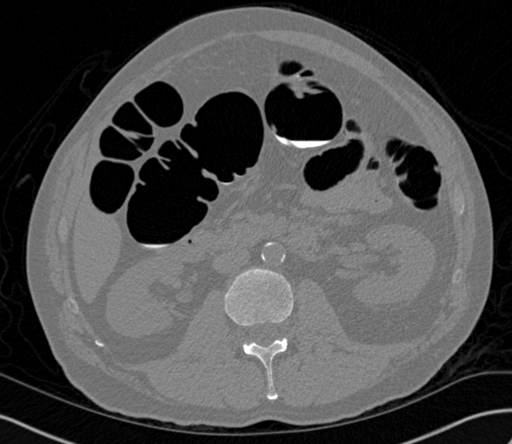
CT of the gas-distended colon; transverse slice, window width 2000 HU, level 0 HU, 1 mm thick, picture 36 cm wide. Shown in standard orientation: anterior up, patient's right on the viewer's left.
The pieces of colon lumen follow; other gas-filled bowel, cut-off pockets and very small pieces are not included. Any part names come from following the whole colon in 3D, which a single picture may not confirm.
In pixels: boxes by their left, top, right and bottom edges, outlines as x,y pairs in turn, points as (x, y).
Position: supine (lying on the back), as the fluid layers on the back side.
The slice lies about 7 cm above the iliac crests. 4 separate pieces of colon lumen.
1. Stretch from the transverse colon to the ascending colon, on the patient's right: outline (230,92,247,96,258,109,262,141,255,162,242,174,233,171,229,181,220,180,202,167,201,175,212,180,217,188,214,199,200,195,195,198,206,206,203,217,166,247,142,246,127,222,128,204,136,186,146,184,139,176,141,168,155,158,165,170,170,169,162,160,171,159,158,153,167,141,180,150,178,141,197,159,198,152,181,137,182,129,187,124,196,127,198,111,213,97); 4.7 cm wide; a little fluid, contrast-tagged, about 500 HU, up to 5 mm deep, fluid at (l=141, t=242, r=167, b=248).
2. Transverse colon, on the patient's left: (l=265, t=84, r=341, b=147); 3.5 cm wide; fluid fills about 10%, tagged (1260 HU), fluid at (l=276, t=134, r=328, b=147).
3. Transverse colon, near the midline: (l=281, t=62, r=300, b=74); 0.8 cm wide; gas only.
4. Descending colon, on the patient's left: outline (395,140,400,141,400,146,403,144,412,148,422,147,433,156,436,164,432,168,440,178,437,190,432,196,436,199,433,206,428,208,416,206,416,200,405,194,400,187,400,184,407,179,408,172,397,174,396,168,407,154,405,152,394,160,396,152,390,155,387,146,390,141); 2.3 cm wide; filled with gas.
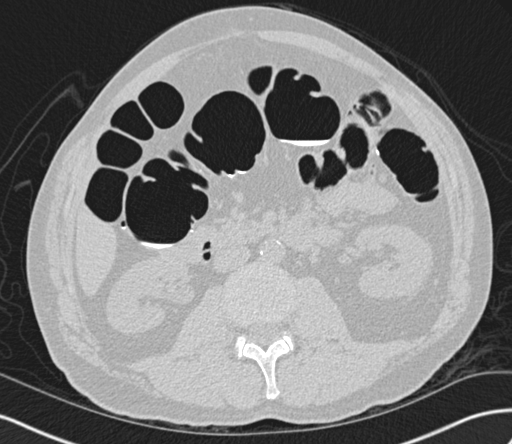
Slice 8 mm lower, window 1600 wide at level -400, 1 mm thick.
The open lumen of the colon shows in 6 places.
1. Right colic (hepatic) flexure running into the ascending colon, on the patient's right: (l=126, t=159, r=207, b=248); 4.4 cm wide; a little fluid, tagged bright, near 610 HU, up to 6 mm deep, fluid at (l=142, t=240, r=172, b=248).
2. Right colic (hepatic) flexure, on the patient's right: (l=171, t=152, r=185, b=162); 0.6 cm wide; gas only.
3. Transverse colon running into the right colic (hepatic) flexure, on the patient's right: (l=185, t=92, r=264, b=173); 4.3 cm wide; gas, with bright residue at its wall.
4. Transverse colon, near the midline: (l=249, t=67, r=270, b=93); 1.4 cm wide; no fluid.
5. Transverse colon, on the patient's left: (l=265, t=69, r=339, b=144); 3.6 cm wide; about 5% fluid, tagged bright, near 1280 HU, up to 4 mm deep, fluid at (l=290, t=139, r=326, b=144).
6. Descending colon, on the patient's left: outline (393,129,412,133,423,141,424,145,420,149,431,153,437,170,437,182,431,189,437,190,433,198,418,200,416,198,422,194,407,191,381,157,378,145,386,133); 2.8 cm wide; no fluid.
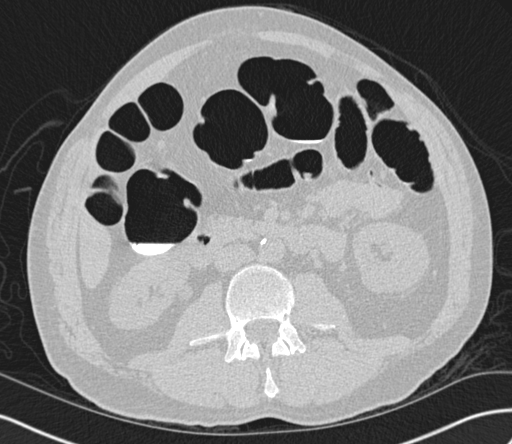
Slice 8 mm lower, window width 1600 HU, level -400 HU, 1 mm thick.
Colon lumen: 4 pieces.
1. Ascending colon near the right colic (hepatic) flexure, on the patient's right: (l=125, t=170, r=200, b=256); 4.2 cm wide; about 10% fluid, contrast-tagged, about 1040 HU, up to 11 mm deep, fluid at (l=132, t=242, r=174, b=256).
2. Transverse colon near the right colic (hepatic) flexure, near the midline: (l=194, t=90, r=267, b=168); 4.2 cm wide; gas only.
3. Transverse colon, near the midline: outline (259,57,296,61,313,72,315,76,305,82,321,84,322,95,332,111,330,126,319,142,294,142,280,134,273,126,278,113,276,95,272,92,264,105,241,85,238,77,241,65); 3.8 cm wide; filled with gas.
4. Descending colon, on the patient's left: outline (383,120,403,122,409,131,418,134,418,140,423,143,427,152,432,176,428,189,414,189,412,186,415,182,400,178,396,168,387,165,376,151,372,135,375,126); 2.8 cm wide; filled with gas.